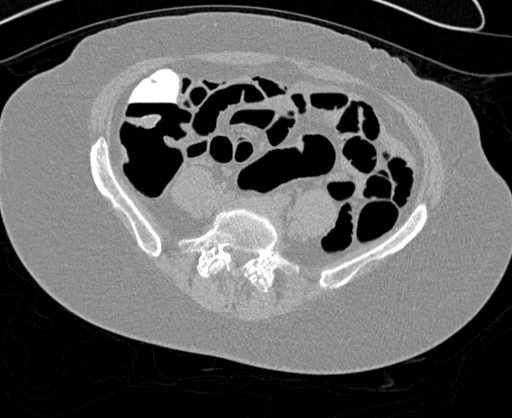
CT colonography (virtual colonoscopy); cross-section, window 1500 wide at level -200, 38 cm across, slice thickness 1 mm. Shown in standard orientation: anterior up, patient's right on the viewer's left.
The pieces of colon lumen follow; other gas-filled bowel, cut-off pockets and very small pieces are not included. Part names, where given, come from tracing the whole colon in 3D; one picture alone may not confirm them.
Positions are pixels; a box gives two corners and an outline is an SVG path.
The fluid lies against the anterior wall of the bowel, so the patient is prone (lying on the front).
The slice lies about 1 cm below the iliac crests. 3 separate pieces of colon lumen.
| Part | Side | Place | Width | Content |
| --- | --- | --- | --- | --- |
| cecum | on the patient's right | outline M160 69L175 73L176 106L190 117L187 122L178 123L184 135L177 139L162 136L167 147L179 151L182 161L161 192L149 196L124 171V164L130 159L120 131L125 122L151 129L161 120L162 115L154 112L126 115L133 90Z | 3.4 cm | fluid fills about 25%, contrast-tagged, about 780 HU, up to 27 mm deep, fluid at x1=128 y1=69 x2=177 y2=104 |
| sigmoid colon | on the patient's left | outline M306 135L322 136L332 146L334 160L327 172L294 177L266 191L240 187L238 178L241 171L269 151L295 148L302 154L305 146L303 138Z | 2.5 cm | no fluid |
| sigmoid-descending junction | on the patient's left | x1=357 y1=202 x2=397 y2=241 | 2.4 cm | no fluid |